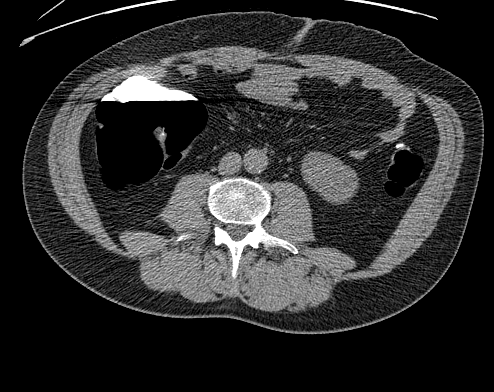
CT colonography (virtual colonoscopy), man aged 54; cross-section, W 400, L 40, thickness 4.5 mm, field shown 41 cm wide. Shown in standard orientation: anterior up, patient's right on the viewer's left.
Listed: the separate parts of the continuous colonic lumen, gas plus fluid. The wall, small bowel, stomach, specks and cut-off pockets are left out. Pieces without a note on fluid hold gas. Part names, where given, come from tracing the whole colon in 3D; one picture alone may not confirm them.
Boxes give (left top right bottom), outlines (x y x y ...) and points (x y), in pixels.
Patient prone: fluid settles along the front wall.
The slice lies about 2 cm above the top of the iliac crests. The open lumen of the colon shows in 3 places.
Ascending colon running into the cecum, on the patient's right, at outline (134 76 194 97 206 118 201 129 174 152 169 151 170 133 166 125 158 123 153 127 149 136 159 152 160 164 151 176 133 182 101 163 98 135 106 123 98 118 96 110 103 97): 4.6 cm wide, about 20% fluid, contrast-tagged, about 1040 HU, up to 25 mm deep, fluid at (101 76 196 105). Descending colon, on the patient's left, at (386 183 402 194): 0.8 cm wide. Descending colon, on the patient's left, at outline (402 151 407 152 410 156 409 157 412 158 412 162 415 168 419 168 415 178 407 184 389 175 389 171 391 168 395 166 399 160 405 157 397 157 397 154): 1.8 cm wide.